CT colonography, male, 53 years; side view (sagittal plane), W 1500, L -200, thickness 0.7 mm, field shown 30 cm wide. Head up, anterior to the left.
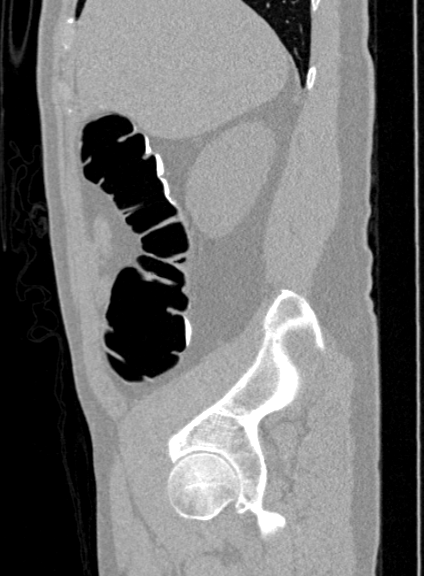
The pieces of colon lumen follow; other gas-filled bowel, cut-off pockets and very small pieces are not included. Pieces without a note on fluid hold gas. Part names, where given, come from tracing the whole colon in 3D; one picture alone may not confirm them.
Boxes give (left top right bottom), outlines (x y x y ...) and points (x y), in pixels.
Position: supine (lying on the back), as the fluid layers on the back side.
The plane lies 7 cm right of the midline. Colon lumen: 3 pieces.
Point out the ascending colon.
Outline (109 115 124 117 132 126 131 131 116 139 118 143 140 133 144 144 141 158 159 156 161 175 172 200 168 202 175 209 173 215 140 232 133 229 126 217 142 203 119 208 115 195 102 188 103 176 95 183 84 174 92 156 82 160 83 130 87 124), 3.2 cm wide, about 5% fluid, tagged (900 HU), fluid at (153 154 172 200); ascending colon near the cecum, (105 255 191 380), 4.3 cm wide, under 5% fluid, tagged (830 HU), up to 6 mm deep, fluid at (183 318 191 344); (141 223 187 257), 2.0 cm wide.